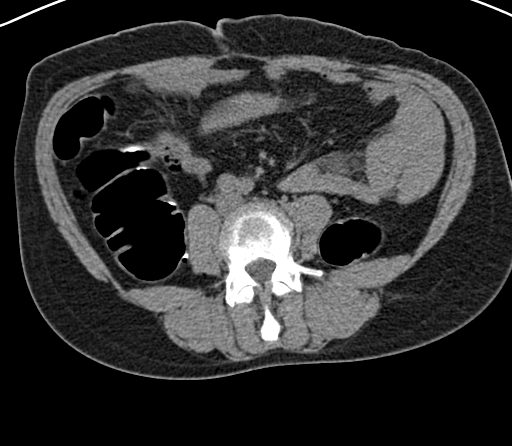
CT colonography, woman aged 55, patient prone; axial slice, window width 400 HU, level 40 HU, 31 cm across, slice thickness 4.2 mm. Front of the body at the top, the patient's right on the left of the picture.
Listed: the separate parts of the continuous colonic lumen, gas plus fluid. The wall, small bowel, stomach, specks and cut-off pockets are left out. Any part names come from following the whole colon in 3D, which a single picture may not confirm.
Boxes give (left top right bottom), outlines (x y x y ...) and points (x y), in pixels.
Height: about 2 cm above the top of the iliac crests. Colon lumen: 4 pieces.
1. Transverse colon, on the patient's right: outline (91 98 95 99 100 107 100 125 91 134 80 134 77 137 77 147 72 154 67 157 60 156 55 150 54 140 61 119 78 104); 1.9 cm wide; gas only.
2. Cecum, on the patient's right: outline (105 155 120 155 123 158 129 156 129 164 100 184 92 186 89 184 85 175 86 164 89 164 97 156); 1.5 cm wide; gas only.
3. Stretch from the ascending colon to the cecum, on the patient's right: outline (149 170 162 187 162 192 151 200 170 206 168 214 179 215 182 222 182 253 170 271 151 278 137 275 121 260 136 246 136 239 126 240 115 248 110 246 110 240 128 225 121 224 105 235 96 222 98 219 104 225 104 210 94 209 96 197 103 191 111 187 114 192 125 178 141 171 143 177); 2.7 cm wide; no fluid.
4. Descending colon, on the patient's left: (321 221 376 263); 2.0 cm wide; gas only.
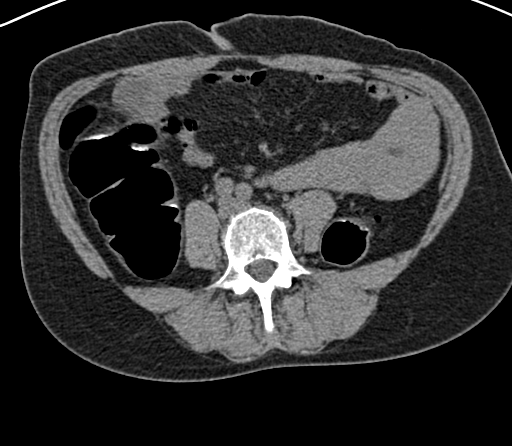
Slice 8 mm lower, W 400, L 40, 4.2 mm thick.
Colon lumen: 4 pieces.
1. Transverse colon, on the patient's right: outline (81 113 86 114 85 120 82 122 78 130 70 140 67 143 63 143 61 139 61 134 65 121 69 117); 0.9 cm wide; gas-filled, no fluid.
2. Cecum near the ascending colon, on the patient's right: outline (125 131 130 133 121 142 127 150 155 153 144 170 165 174 170 194 157 204 176 210 171 218 178 227 175 258 156 276 134 270 111 243 117 234 103 229 91 207 131 173 90 195 70 173 79 150 93 141 117 140); 3.5 cm wide; gas, with bright residue at its wall.
3. Cecum, on the patient's right: (131 126 152 140); 0.7 cm wide; no fluid.
4. Descending colon near the sigmoid colon, on the patient's left: (323 223 364 262); 2.3 cm wide; filled with gas.
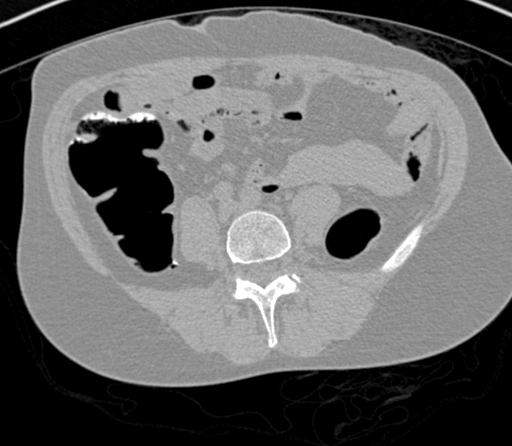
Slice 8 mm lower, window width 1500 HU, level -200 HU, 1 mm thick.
Colon lumen: 2 pieces.
1. Cecum near the ascending colon, on the patient's right: outline (98 112 117 117 147 112 155 117 161 130 160 144 141 150 143 156 157 162 156 168 166 175 172 187 172 201 160 211 172 216 171 261 159 270 145 270 135 257 127 255 119 244 125 235 111 231 98 212 97 206 111 198 118 188 114 186 92 196 72 172 69 149 75 142 88 144 99 137 91 120 82 123 84 116); 3.3 cm wide; about 5% fluid, tagged bright, near 460 HU, up to 8 mm deep, fluid at (83 112 155 124).
2. Descending colon near the sigmoid colon, on the patient's left: (326 209 379 257); 2.3 cm wide; gas-filled, no fluid.